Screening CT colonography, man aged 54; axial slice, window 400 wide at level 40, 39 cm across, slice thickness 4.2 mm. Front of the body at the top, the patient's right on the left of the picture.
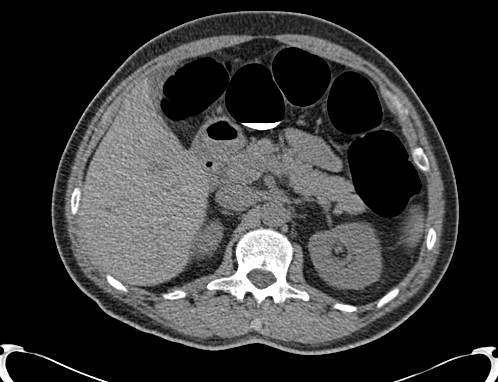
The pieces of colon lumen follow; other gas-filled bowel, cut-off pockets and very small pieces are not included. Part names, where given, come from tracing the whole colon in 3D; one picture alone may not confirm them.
In pixels: boxes by their left, top, right and bottom edges, outlines as x,y pairs in turn, points as (x, y).
Position: supine (face up), as the fluid layers on the posterior side.
Height: about 11 cm above the top of the iliac crests. The open lumen of the colon shows in 6 places.
1. Loop of colon, on the patient's right: (l=165, t=59, r=227, b=112); 3.3 cm wide; filled with gas.
2. Loop of colon, on the patient's right: (l=166, t=104, r=180, b=114); 0.5 cm wide; no fluid.
3. Loop of colon, near the midline: (l=226, t=65, r=282, b=129); 4.0 cm wide; 10% of it is fluid, tagged (950 HU), up to 7 mm deep, fluid at (l=243, t=121, r=278, b=129).
4. Loop of colon, on the patient's left: (l=273, t=49, r=328, b=104); 3.6 cm wide; gas-filled, no fluid.
5. Loop of colon, on the patient's left: (l=328, t=73, r=380, b=132); 3.8 cm wide; gas only.
6. Loop of colon, on the patient's left: (l=350, t=132, r=419, b=214); 4.4 cm wide; filled with gas.
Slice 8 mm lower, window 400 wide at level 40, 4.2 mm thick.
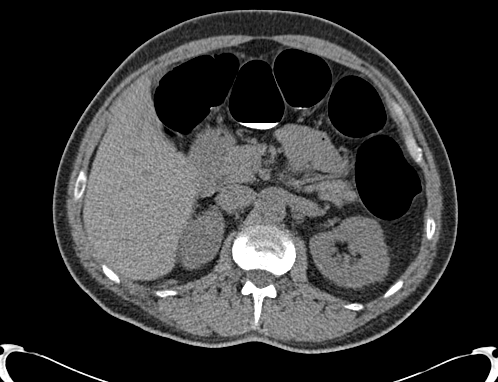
Colon lumen: 5 pieces.
1. Loop of colon, on the patient's right: outline (223,55,236,60,236,70,222,99,210,105,208,111,184,131,166,124,155,101,164,77,196,58,208,56,217,62,217,57); 4.0 cm wide; filled with gas.
2. Loop of colon, near the midline: (l=230, t=61, r=282, b=128); 3.8 cm wide; fluid fills about 5%, tagged bright, near 990 HU, up to 6 mm deep, fluid at (l=241, t=121, r=276, b=128).
3. Loop of colon, on the patient's left: (l=275, t=50, r=330, b=106); 3.8 cm wide; gas-filled, no fluid.
4. Loop of colon, on the patient's left: (l=329, t=78, r=384, b=135); 4.0 cm wide; filled with gas.
5. Loop of colon, on the patient's left: (l=357, t=137, r=419, b=218); 4.0 cm wide; gas-filled, no fluid.
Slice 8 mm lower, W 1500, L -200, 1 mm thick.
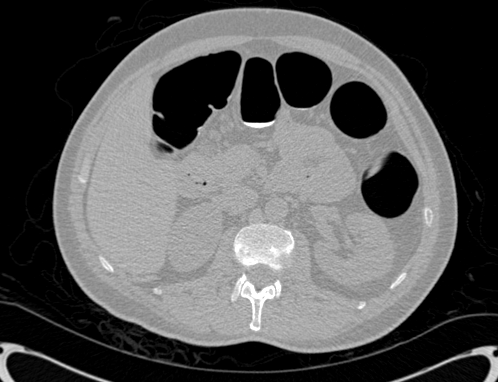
Colon lumen: 5 pieces.
1. Loop of colon, on the patient's right: outline (225,51,233,51,240,57,226,103,220,108,208,103,211,112,195,129,195,136,184,146,176,147,153,127,154,115,162,120,165,117,153,107,156,85,176,67); 4.2 cm wide; no fluid.
2. Loop of colon, near the midline: (l=241, t=58, r=279, b=127); 3.0 cm wide; about 5% fluid, contrast-tagged, about 950 HU, up to 6 mm deep, fluid at (l=244, t=120, r=272, b=127).
3. Loop of colon, on the patient's left: (l=276, t=52, r=331, b=107); 3.9 cm wide; filled with gas.
4. Loop of colon, on the patient's left: (l=330, t=82, r=386, b=137); 3.9 cm wide; gas only.
5. Loop of colon, on the patient's left: (l=362, t=153, r=417, b=217); 3.6 cm wide; gas only.